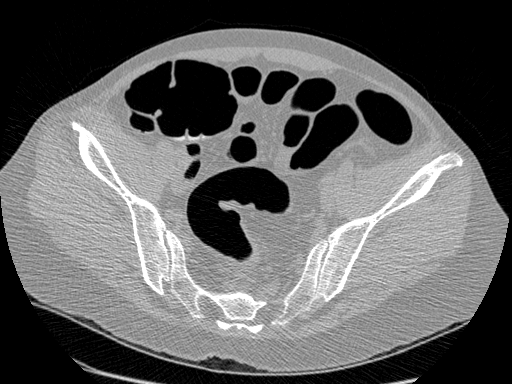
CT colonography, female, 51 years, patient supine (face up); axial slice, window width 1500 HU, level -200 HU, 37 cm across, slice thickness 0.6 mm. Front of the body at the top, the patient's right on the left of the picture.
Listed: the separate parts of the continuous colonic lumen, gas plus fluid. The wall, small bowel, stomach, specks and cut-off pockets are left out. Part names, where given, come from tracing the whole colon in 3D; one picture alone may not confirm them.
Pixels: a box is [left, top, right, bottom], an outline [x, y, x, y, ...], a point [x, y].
Height: about 7 cm below the top of the iliac crests. 4 separate pieces of colon lumen.
Cecum, on the patient's right, at [125, 60, 236, 139]: 4.2 cm wide, gas-filled, no fluid. Upper cecum or lowest ascending colon, on the patient's right, at [130, 113, 153, 130]: 0.9 cm wide, gas only. Sigmoid colon, near the midline, at outline [249, 167, 267, 170, 284, 183, 288, 202, 275, 212, 259, 209, 252, 201, 217, 200, 222, 211, 234, 211, 238, 215, 239, 227, 249, 244, 248, 254, 237, 258, 204, 242, 195, 233, 189, 222, 188, 203, 194, 190, 209, 178]: 2.7 cm wide, no fluid. Sigmoid colon, on the patient's left, at outline [365, 90, 385, 94, 402, 106, 411, 126, 408, 139, 401, 143, 394, 143, 380, 136, 370, 127, 356, 101, 359, 93]: 2.7 cm wide, gas only.